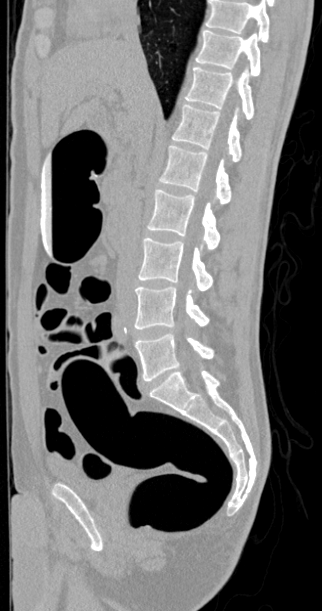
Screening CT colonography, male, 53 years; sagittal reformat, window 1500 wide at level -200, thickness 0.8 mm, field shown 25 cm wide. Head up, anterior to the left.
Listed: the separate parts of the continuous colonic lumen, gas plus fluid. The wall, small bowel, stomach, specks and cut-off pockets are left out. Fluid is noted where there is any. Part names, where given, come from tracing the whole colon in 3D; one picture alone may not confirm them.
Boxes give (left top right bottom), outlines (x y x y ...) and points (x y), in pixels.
Position: prone (lying on the front), as the fluid layers on the front side.
The plane lies in the midline. 2 separate pieces of colon lumen.
Transverse colon at (40 130 105 262): 4.5 cm wide, about 15% fluid, tagged bright, near 400 HU, up to 10 mm deep, fluid at (40 154 52 255). Stretch from the rectum to the sigmoid colon at outline (77 360 93 362 103 369 131 418 140 411 166 414 201 430 220 448 231 468 231 482 222 504 209 518 184 530 131 524 132 496 142 482 171 474 198 483 208 480 169 461 136 468 115 463 96 450 73 421 63 395 65 369): 4.3 cm wide.